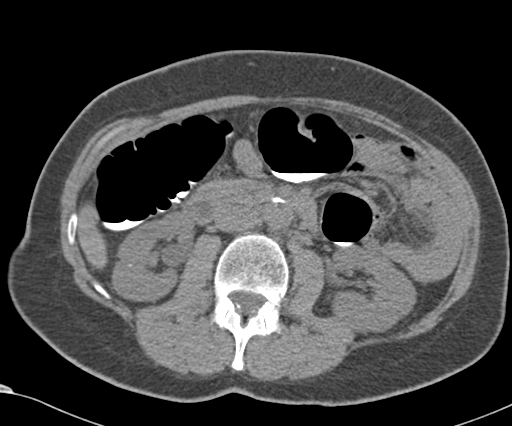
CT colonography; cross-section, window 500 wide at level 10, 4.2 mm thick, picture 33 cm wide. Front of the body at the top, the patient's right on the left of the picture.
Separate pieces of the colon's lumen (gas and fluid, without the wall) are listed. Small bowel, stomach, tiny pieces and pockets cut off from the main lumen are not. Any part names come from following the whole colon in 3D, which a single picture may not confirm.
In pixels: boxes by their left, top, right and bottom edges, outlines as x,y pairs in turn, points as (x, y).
The fluid lies against the back wall of the bowel, so the patient is supine (lying on the back).
The slice lies about 6 cm above the iliac crests. The open lumen of the colon shows in 3 places.
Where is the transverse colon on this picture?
Transverse colon running into the hepatic flexure, on the patient's right, outline (195,117,208,119,222,133,223,145,215,159,197,179,186,179,185,196,166,194,168,206,161,208,155,203,153,213,149,210,141,222,129,228,107,227,98,198,98,169,106,164,105,159,116,159,113,152,128,143,133,152,138,152,138,140,168,126,186,131,185,122), 3.9 cm wide, 5% of it is fluid, tagged (580 HU), up to 9 mm deep, fluid at (l=176, t=189, r=187, b=197) and (l=104, t=217, r=142, b=230); on the patient's left, (l=259, t=109, r=351, b=181), 2.9 cm wide, about 10% fluid, contrast-tagged, about 880 HU, up to 8 mm deep, fluid at (l=272, t=169, r=326, b=181).
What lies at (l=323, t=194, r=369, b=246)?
Descending colon, 2.8 cm wide, about 5% fluid, contrast-tagged, about 250 HU, up to 4 mm deep, fluid at (l=333, t=240, r=353, b=246).